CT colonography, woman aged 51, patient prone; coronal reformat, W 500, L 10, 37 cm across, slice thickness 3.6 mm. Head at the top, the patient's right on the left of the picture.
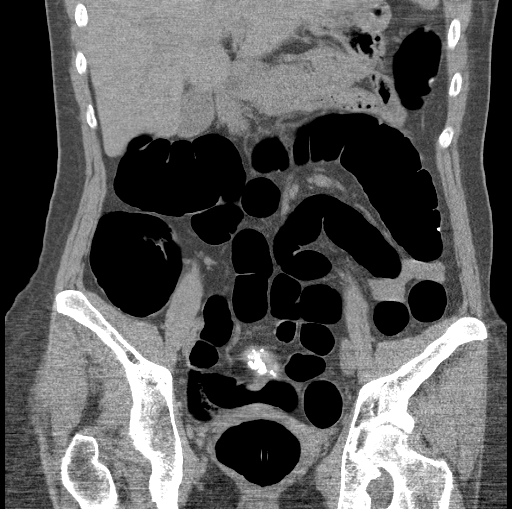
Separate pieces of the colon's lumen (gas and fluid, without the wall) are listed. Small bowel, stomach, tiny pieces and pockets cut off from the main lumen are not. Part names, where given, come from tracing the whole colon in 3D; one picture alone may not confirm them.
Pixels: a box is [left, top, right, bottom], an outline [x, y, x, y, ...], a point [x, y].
The open lumen of the colon shows in 10 places.
Upper cecum or lowest ascending colon, on the patient's right, at [91, 212, 180, 316]: 4.8 cm wide, gas only. Transverse colon near the right colic (hepatic) flexure, on the patient's right, at [115, 135, 243, 215]: 3.9 cm wide, no fluid. Rectum, near the midline, at [217, 421, 298, 484]: 4.2 cm wide, filled with gas. Sigmoid colon, near the midline, at [247, 350, 270, 369]: 0.8 cm wide, filled with fluid, contrast-tagged, about 630 HU. Transverse colon, near the midline, at [256, 144, 285, 169]: 1.6 cm wide, no fluid. Transverse colon, on the patient's left, at [295, 132, 307, 159]: 0.8 cm wide, gas-filled, no fluid. Sigmoid colon, on the patient's left, at [305, 382, 340, 426]: 2.0 cm wide, gas-filled, no fluid. Transverse colon, on the patient's left, at outline [337, 116, 367, 116, 378, 126, 400, 133, 415, 150, 419, 167, 414, 172, 428, 174, 435, 196, 435, 206, 430, 210, 438, 213, 435, 229, 440, 250, 434, 258, 417, 259, 395, 239, 358, 177, 342, 164, 346, 138, 335, 156, 312, 156, 312, 127]: 4.5 cm wide, no fluid. Splenic flexure running into the transverse colon, on the patient's left, at [396, 34, 438, 105]: 2.8 cm wide, a trace of fluid. Junction of the sigmoid and descending colon, on the patient's left, at [409, 281, 445, 320]: 2.5 cm wide, filled with gas.